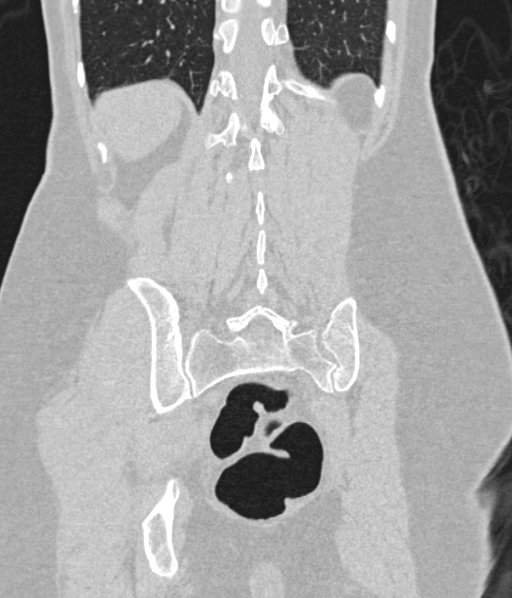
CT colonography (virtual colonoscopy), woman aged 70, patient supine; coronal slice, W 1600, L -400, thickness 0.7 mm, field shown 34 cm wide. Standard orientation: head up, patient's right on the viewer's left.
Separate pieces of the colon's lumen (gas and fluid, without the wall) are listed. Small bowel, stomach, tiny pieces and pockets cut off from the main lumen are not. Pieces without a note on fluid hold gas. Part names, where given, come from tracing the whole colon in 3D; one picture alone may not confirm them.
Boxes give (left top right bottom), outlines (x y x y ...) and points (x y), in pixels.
Colon lumen: 2 pieces.
1. Sigmoid colon near the rectum, near the midline: outline (243 384 263 385 273 391 284 391 287 399 284 406 276 410 266 410 261 401 255 400 252 410 257 417 251 434 243 436 235 451 220 457 212 449 211 433 231 391); 2.3 cm wide.
2. Rectum, across the midline: outline (295 423 308 425 321 446 319 478 314 488 303 495 285 496 282 511 266 518 243 516 220 500 216 485 224 470 240 459 253 453 285 459 291 456 285 449 270 445); 4.0 cm wide.